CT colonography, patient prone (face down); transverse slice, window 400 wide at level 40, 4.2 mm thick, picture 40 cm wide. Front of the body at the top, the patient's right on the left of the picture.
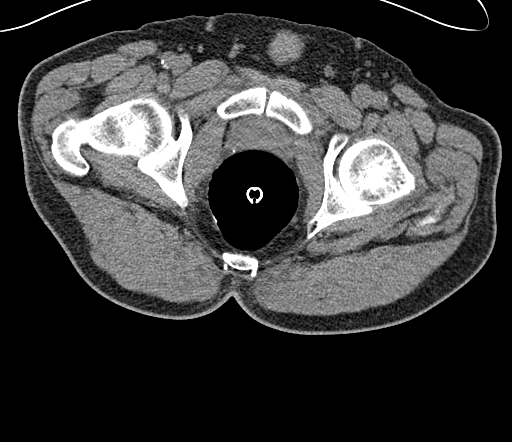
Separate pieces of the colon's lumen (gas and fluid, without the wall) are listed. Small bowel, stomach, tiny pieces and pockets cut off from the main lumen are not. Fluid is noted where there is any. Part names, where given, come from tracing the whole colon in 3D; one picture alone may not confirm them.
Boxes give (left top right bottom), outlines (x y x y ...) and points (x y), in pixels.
The slice lies about 15 cm below the iliac crests. The open lumen of the colon shows in one place.
Rectum, near the midline, at (210 153 296 247) (without the non-lumen island at outline (250 185 259 185 263 189 264 197 257 205 251 205 245 198 244 192)): 3.4 cm wide, gas, with bright residue at its wall.